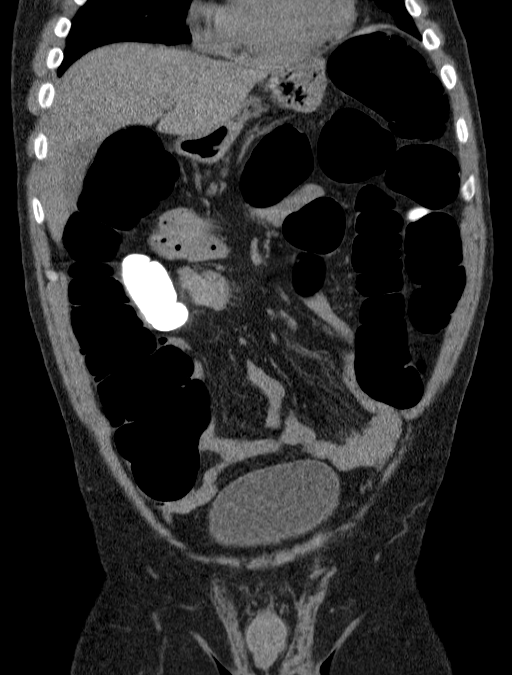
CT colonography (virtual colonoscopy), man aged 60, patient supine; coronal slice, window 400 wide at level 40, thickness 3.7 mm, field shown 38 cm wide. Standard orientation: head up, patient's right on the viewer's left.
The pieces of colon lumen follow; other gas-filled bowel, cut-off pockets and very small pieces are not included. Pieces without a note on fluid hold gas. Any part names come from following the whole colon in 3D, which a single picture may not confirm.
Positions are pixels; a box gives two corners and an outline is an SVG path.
Colon lumen: 16 pieces.
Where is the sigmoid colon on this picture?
Near the midline, x1=242 y1=127 x2=311 y2=204, 4.1 cm wide; on the patient's left, x1=283 y1=199 x2=344 y2=251, 3.5 cm wide; on the patient's left, x1=298 y1=259 x2=320 y2=289, 1.6 cm wide; on the patient's left, x1=353 y1=186 x2=400 y2=294, 2.9 cm wide; sigmoid colon near the descending colon, on the patient's left, x1=356 y1=295 x2=421 y2=407, 3.3 cm wide.
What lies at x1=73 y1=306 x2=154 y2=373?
Ascending colon, 3.4 cm wide.
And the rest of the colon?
Ascending colon, on the patient's right, x1=65 y1=214 x2=116 y2=260, 3.0 cm wide.
Ascending colon, on the patient's right, x1=70 y1=279 x2=126 y2=303, 1.8 cm wide.
Ascending colon, on the patient's right, x1=73 y1=265 x2=106 y2=275, 0.8 cm wide.
Right colic (hepatic) flexure running into the ascending colon, on the patient's right, outline M137 129L156 138L162 150L175 161L177 172L175 177H163L165 183L171 184L166 195L156 199L132 223L118 227L83 211L79 203L85 192L93 191L85 182L104 143L124 131L138 140Z, 5.3 cm wide.
Cecum near the ascending colon, on the patient's right, x1=99 y1=347 x2=207 y2=499, 5.0 cm wide.
Transverse colon, on the patient's right, outline M132 255L144 256L150 263H156L164 270L172 287V293L166 302L174 297V302L185 311V317L180 324L169 330H162L148 320L124 280V262Z, 3.0 cm wide, filled with fluid, tagged (1200 HU).
Transverse colon, on the patient's left, x1=319 y1=110 x2=393 y2=181, 4.3 cm wide.
Transverse colon near the left colic (splenic) flexure, on the patient's left, outline M374 34H382L387 43L392 38L402 41V49L408 48L422 61L424 77L431 75L439 86L446 116L437 134L399 135L391 126L399 124L396 118H388L345 91L331 77L329 62L333 54L352 40Z, 4.9 cm wide.
Descending colon, on the patient's left, x1=388 y1=146 x2=456 y2=207, 4.0 cm wide.
Descending colon, on the patient's left, x1=406 y1=214 x2=463 y2=330, 3.8 cm wide.